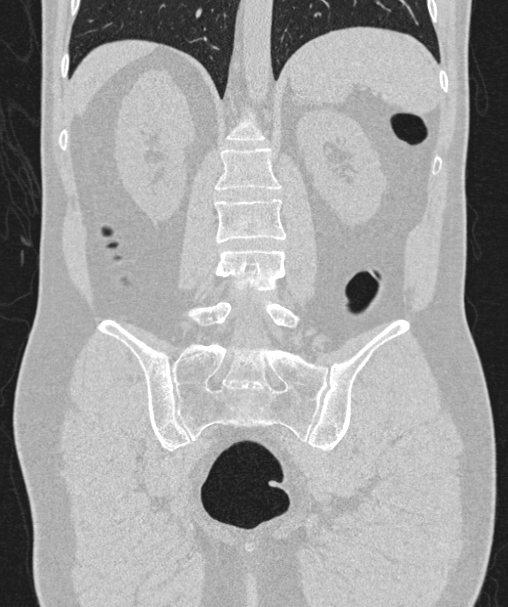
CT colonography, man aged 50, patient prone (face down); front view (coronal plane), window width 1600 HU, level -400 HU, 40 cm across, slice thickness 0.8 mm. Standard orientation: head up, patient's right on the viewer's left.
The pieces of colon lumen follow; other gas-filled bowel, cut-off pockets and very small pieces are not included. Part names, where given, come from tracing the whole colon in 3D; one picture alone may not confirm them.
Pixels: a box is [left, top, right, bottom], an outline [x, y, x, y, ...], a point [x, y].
3 separate pieces of colon lumen.
Rectum, near the midline, at [201, 441, 288, 528]: 5.0 cm wide, gas only. Descending colon, on the patient's left, at [346, 272, 377, 311]: 2.2 cm wide, no fluid. Descending colon, on the patient's left, at [391, 114, 426, 143]: 2.0 cm wide, no fluid.